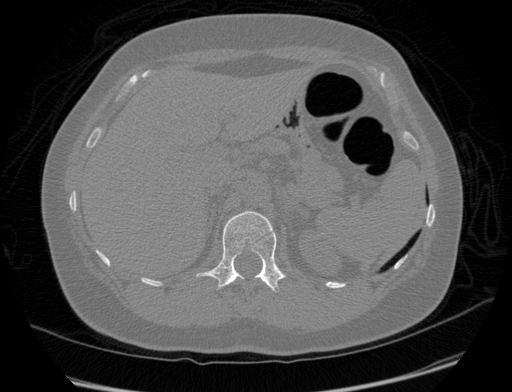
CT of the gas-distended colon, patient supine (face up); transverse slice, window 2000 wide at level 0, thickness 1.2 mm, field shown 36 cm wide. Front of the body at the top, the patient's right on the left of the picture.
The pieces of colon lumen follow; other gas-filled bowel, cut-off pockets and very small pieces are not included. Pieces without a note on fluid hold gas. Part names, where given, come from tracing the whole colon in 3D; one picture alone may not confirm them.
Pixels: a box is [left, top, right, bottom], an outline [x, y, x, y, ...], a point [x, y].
Height: about 12 cm above the iliac crests. Colon lumen: 3 pieces.
Transverse colon near the left colic (splenic) flexure, on the patient's left, at [306, 73, 361, 115]: 2.9 cm wide. Left colic (splenic) flexure, on the patient's left, at [324, 122, 342, 139]: 1.0 cm wide. Left colic (splenic) flexure, on the patient's left, at [344, 117, 392, 174]: 2.8 cm wide.